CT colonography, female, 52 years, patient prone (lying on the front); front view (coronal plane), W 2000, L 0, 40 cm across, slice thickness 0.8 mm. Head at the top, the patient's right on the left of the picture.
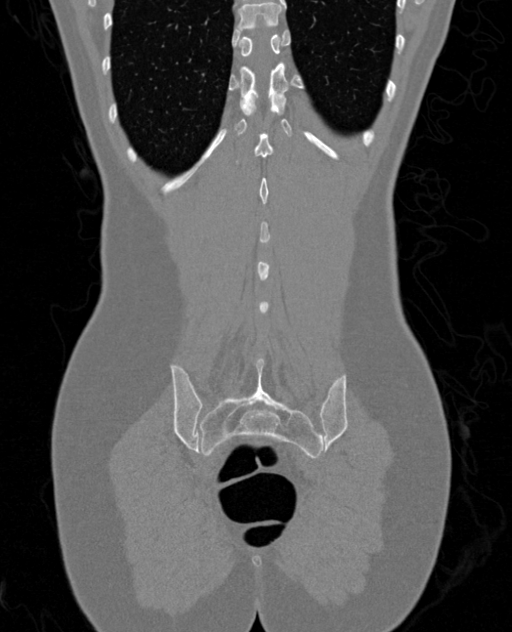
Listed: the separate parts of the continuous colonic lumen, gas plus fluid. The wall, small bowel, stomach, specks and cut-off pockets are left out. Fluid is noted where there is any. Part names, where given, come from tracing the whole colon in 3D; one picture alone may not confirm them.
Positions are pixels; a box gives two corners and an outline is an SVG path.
3 separate pieces of colon lumen.
1. Sigmoid colon, near the midline: outline M242 446L251 448L255 451L262 448H269L274 454L275 461L269 465H264L260 458L255 455L254 461L256 468L244 474L220 480L219 474L228 458L233 451Z; 2.0 cm wide.
2. Upper rectum or lowest sigmoid colon, near the midline: x1=219 y1=473 x2=295 y2=522; 3.6 cm wide.
3. Rectum, near the midline: outline M278 524H282L284 527L280 531L278 536L270 540L266 544L257 546L250 544L245 539V534L247 531L253 528H258L259 526H270Z; 1.4 cm wide.